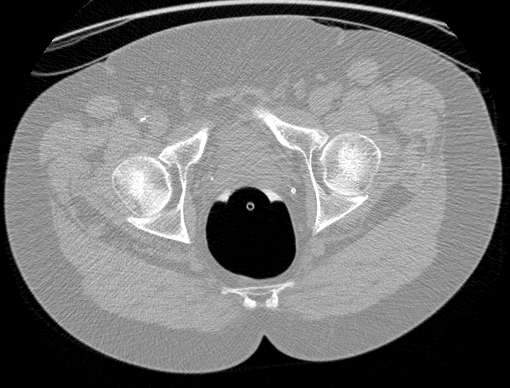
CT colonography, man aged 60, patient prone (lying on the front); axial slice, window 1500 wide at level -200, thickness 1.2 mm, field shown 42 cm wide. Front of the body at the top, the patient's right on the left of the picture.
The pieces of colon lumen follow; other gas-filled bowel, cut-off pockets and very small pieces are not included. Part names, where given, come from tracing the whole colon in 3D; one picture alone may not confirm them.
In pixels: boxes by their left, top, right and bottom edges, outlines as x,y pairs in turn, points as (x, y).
Level: about 15 cm below the top of the iliac crests. Colon lumen: one piece.
1. Rectum, across the midline: (l=206, t=188, r=294, b=278); 6.6 cm wide; a little fluid, tagged (380 HU), up to 7 mm deep, fluid at (l=268, t=195, r=282, b=202).
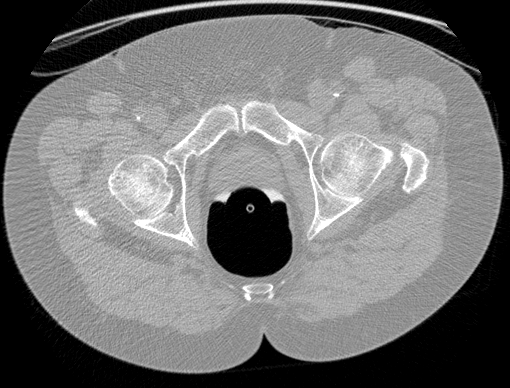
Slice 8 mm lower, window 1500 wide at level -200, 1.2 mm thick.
Colon lumen: one piece.
1. Rectum, across the midline: (l=207, t=188, r=291, b=276); 6.5 cm wide; a little fluid, tagged bright, near 380 HU, up to 8 mm deep, fluid at (l=268, t=194, r=284, b=203).
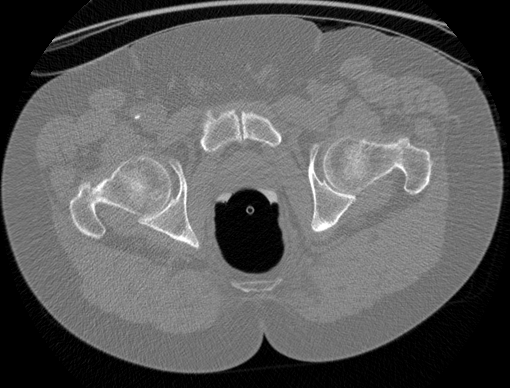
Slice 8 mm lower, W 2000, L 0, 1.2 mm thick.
One piece of colon lumen.
1. Rectum, near the midline: (l=215, t=190, r=282, b=272); 5.0 cm wide; a little fluid, tagged (420 HU), up to 7 mm deep, fluid at (l=268, t=196, r=278, b=204).